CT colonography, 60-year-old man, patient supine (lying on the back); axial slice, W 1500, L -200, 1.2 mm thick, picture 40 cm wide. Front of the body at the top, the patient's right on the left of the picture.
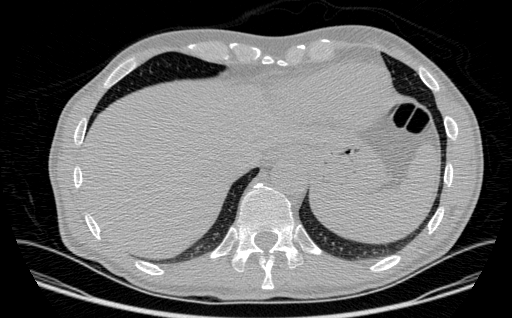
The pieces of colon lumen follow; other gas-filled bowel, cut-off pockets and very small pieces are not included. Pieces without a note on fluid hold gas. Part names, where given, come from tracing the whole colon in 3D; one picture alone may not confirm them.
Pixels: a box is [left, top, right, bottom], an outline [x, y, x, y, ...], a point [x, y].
Level: about 20 cm above the iliac crests. The open lumen of the colon shows in 2 places.
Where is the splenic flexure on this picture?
On the patient's left, outline [404, 104, 411, 104, 414, 106, 403, 125, 398, 126, 394, 120, 394, 116, 400, 106], 1.0 cm wide; on the patient's left, outline [417, 109, 420, 109, 424, 112, 427, 115, 428, 119, 418, 132, 413, 132, 407, 129, 407, 126], 1.1 cm wide.
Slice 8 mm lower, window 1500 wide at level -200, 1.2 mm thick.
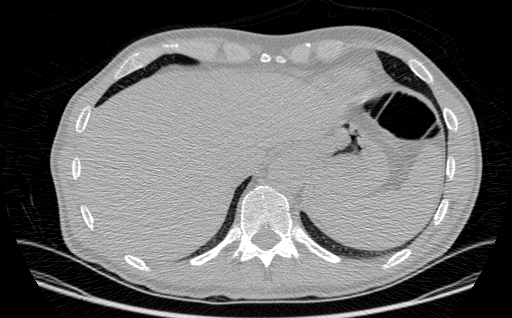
2 separate pieces of colon lumen.
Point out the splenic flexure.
On the patient's left, [371, 94, 390, 116], 0.5 cm wide; on the patient's left, outline [398, 92, 423, 103, 433, 114, 434, 121, 418, 138, 397, 136, 379, 123, 378, 120, 383, 110], 3.2 cm wide.
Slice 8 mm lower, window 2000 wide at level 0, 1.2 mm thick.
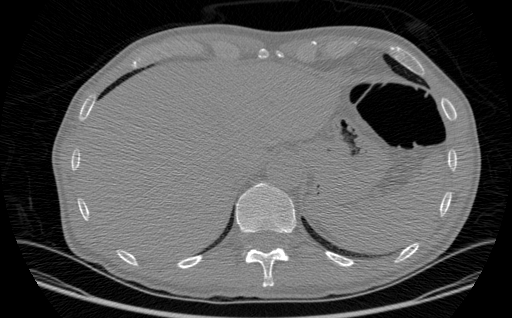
2 separate pieces of colon lumen.
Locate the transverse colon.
On the patient's left, [350, 84, 368, 102], 0.7 cm wide.
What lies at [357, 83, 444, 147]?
Splenic flexure, 4.5 cm wide.